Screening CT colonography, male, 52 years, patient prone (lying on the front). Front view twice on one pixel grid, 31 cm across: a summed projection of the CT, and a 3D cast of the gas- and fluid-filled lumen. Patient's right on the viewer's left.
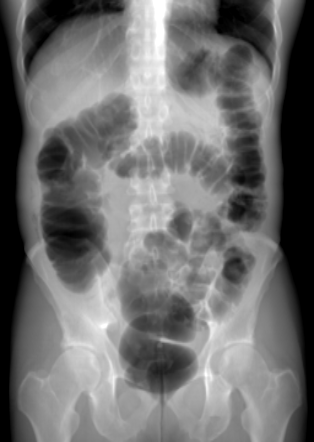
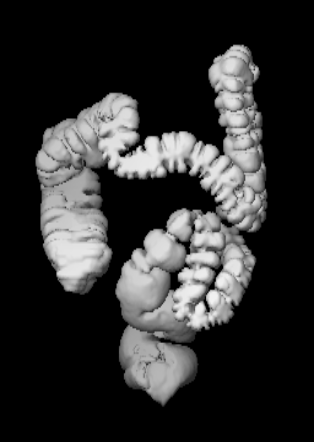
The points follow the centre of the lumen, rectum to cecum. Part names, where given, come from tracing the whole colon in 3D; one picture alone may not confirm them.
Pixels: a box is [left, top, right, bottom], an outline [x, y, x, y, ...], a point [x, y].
Rectum: [166, 396] to [179, 370] to [148, 358] to [142, 342].
Rectosigmoid region: [142, 342] to [173, 327] to [170, 311].
Sigmoid colon: [170, 311] to [135, 306] to [140, 276] to [163, 249] to [185, 219] to [208, 239] to [197, 276] to [189, 312] to [222, 308] to [240, 275].
Sigmoid-descending junction: [240, 275] to [238, 264] to [227, 240] to [219, 229].
Descending colon: [219, 229] to [240, 207] to [248, 174] to [246, 137] to [237, 103] to [238, 74].
Left colic (splenic) flexure: [238, 74] to [230, 68] to [233, 97].
Transverse colon: [233, 97] to [242, 134] to [248, 170] to [251, 205] to [239, 208] to [219, 177] to [188, 153] to [151, 162] to [116, 159] to [119, 140].
Right colic (hepatic) flexure: [119, 140] to [119, 113] to [99, 131].
Ascending colon: [99, 131] to [64, 145] to [57, 167] to [72, 199] to [71, 209].
Upper cecum or lowest ascending colon: [71, 209] to [73, 233].
Cecum: [73, 233] to [82, 257] to [91, 258].
Length along the centre, lowest rectum to cecum: 154 cm. Gas 1,470 mL, fluid 40 mL. The lumen is widest in the rectum (4.4 cm). The splenic flexure is 17 cm and the hepatic flexure 12 cm above the top of the iliac crests.